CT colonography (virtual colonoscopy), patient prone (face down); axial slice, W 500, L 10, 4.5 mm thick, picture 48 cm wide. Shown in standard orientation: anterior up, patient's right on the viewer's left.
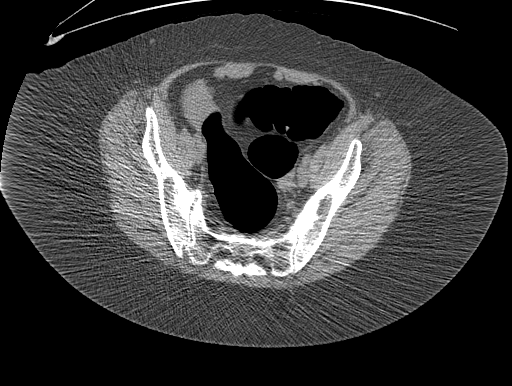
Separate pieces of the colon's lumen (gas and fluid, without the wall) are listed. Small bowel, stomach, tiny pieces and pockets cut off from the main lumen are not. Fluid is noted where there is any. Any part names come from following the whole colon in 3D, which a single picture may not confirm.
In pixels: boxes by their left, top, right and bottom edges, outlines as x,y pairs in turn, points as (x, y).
Level: about 8 cm below the iliac crests. Colon lumen: 3 pieces.
1. Loop of colon, near the midline: outline (214,115,218,116,221,131,236,144,242,158,269,182,275,192,273,213,259,227,245,229,249,231,238,227,224,213,210,178,209,146,203,127); 5.0 cm wide.
2. Loop of colon, on the patient's left: (l=242, t=86, r=340, b=139); 4.3 cm wide.
3. Loop of colon, near the midline: (l=248, t=137, r=296, b=176); 3.5 cm wide.